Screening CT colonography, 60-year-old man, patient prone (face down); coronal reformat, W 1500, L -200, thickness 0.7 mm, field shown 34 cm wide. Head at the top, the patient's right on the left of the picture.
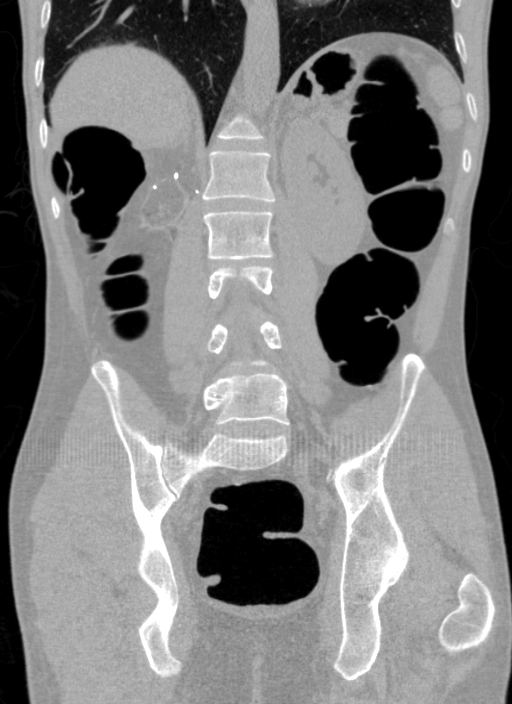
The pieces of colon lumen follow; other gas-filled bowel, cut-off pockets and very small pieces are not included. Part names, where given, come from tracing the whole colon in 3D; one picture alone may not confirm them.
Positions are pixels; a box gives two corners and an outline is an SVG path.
Colon lumen: 8 pieces.
1. Right colic (hepatic) flexure running into the ascending colon, on the patient's right: outline M92 126L126 138L141 157L144 170L143 179L115 213L117 221L110 234L98 238L81 229L73 211L72 201L85 189L81 186L77 192L71 190L74 173L66 157L62 158L68 173L65 191L53 173L54 158L57 152L63 154L66 137Z; 4.2 cm wide; gas-filled, no fluid.
2. Ascending colon, on the patient's right: x1=103 y1=275 x2=146 y2=309; 2.1 cm wide; gas-filled, no fluid.
3. Ascending colon, on the patient's right: x1=108 y1=256 x2=141 y2=273; 1.0 cm wide; gas-filled, no fluid.
4. Ascending colon, on the patient's right: x1=115 y1=312 x2=146 y2=337; 1.7 cm wide; filled with gas.
5. Rectum near the sigmoid colon, near the midline: x1=198 y1=480 x2=318 y2=604; 4.5 cm wide; gas-filled, no fluid.
6. Descending colon near the sigmoid colon, on the patient's left: x1=316 y1=249 x2=418 y2=384; 3.7 cm wide; filled with gas.
7. Descending colon running into the splenic flexure, on the patient's left: x1=348 y1=57 x2=440 y2=193; 4.9 cm wide; gas-filled, no fluid.
8. Descending colon, on the patient's left: x1=369 y1=189 x2=443 y2=250; 4.0 cm wide; filled with gas.